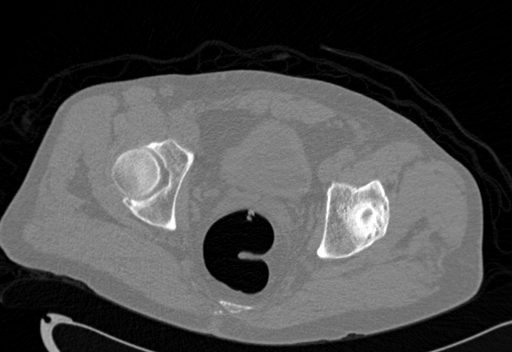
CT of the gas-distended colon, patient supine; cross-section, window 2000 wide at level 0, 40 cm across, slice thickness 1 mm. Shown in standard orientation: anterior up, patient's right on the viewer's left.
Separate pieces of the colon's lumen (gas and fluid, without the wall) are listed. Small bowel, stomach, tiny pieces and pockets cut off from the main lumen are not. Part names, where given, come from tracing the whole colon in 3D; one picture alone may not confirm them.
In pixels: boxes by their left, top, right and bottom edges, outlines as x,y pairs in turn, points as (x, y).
Level: about 13 cm below the iliac crests. The open lumen of the colon shows in one place.
1. Rectum near the sigmoid colon, near the midline: (l=204, t=210, r=273, b=292); 3.0 cm wide; gas only.
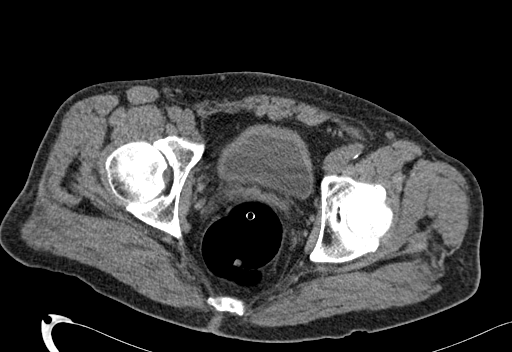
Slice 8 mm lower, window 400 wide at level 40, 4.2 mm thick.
The open lumen of the colon shows in one place.
1. Rectum, near the midline: outline (245,205,264,207,272,213,279,225,278,246,272,256,261,264,249,264,236,256,228,267,234,271,226,275,213,270,207,263,203,253,204,239,208,230,219,221,236,225,241,219,236,210); 3.6 cm wide; no fluid.
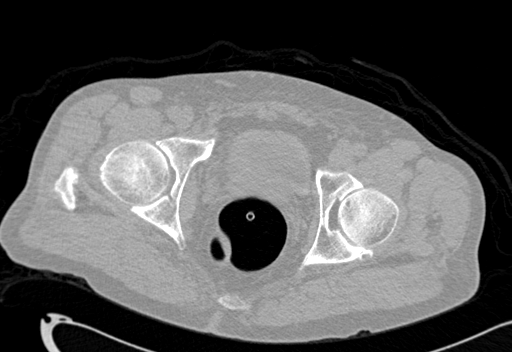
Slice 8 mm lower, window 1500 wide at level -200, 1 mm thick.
Colon lumen: 2 pieces.
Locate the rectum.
Near the midline, (l=212, t=241, r=223, b=258), 0.8 cm wide, filled with gas; near the midline, (l=219, t=199, r=286, b=270), 4.5 cm wide, gas only.